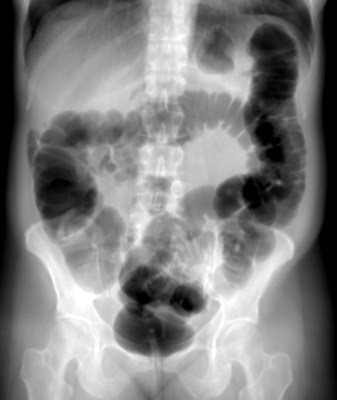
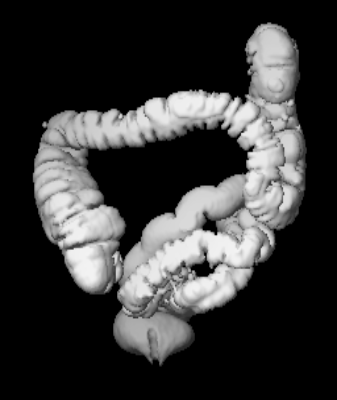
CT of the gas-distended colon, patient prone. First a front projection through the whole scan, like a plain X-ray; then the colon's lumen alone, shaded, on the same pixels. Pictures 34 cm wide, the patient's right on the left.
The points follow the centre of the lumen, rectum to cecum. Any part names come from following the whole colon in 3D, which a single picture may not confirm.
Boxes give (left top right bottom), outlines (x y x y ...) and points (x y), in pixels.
Rectum: (163 356) -> (149 335) -> (146 329) -> (161 321).
Upper rectum or lowest sigmoid colon: (161 321) -> (172 300) -> (144 288).
Sigmoid colon: (144 288) -> (137 268) -> (158 241) -> (186 227) -> (210 202) -> (239 191) -> (261 212) -> (260 231) -> (262 243) -> (242 257) -> (209 242) -> (174 255) -> (144 279) -> (128 296) -> (151 295) -> (182 284) -> (195 300) -> (186 299) -> (213 289) -> (236 276).
Sigmoid-descending junction: (236 276) -> (239 253) -> (235 228) -> (231 212).
Descending colon: (231 212) -> (246 190) -> (278 184) -> (277 150) -> (258 121) -> (273 91) -> (271 57).
Splenic flexure: (271 57) -> (266 42) -> (274 65).
Transverse colon: (274 65) -> (271 103) -> (284 140) -> (291 177) -> (283 209) -> (259 199) -> (267 162) -> (252 127) -> (217 110) -> (178 115) -> (143 126) -> (110 133).
Right colic (hepatic) flexure: (110 133) -> (79 129) -> (62 153).
Ascending colon: (62 153) -> (59 185) -> (68 204).
Cecum-ascending junction: (68 204) -> (84 223).
Cecum: (84 223) -> (89 258) -> (91 266).
Length along the centre, lowest rectum to cecum: 202 cm. Lumen volume: 1,940 mL gas, 90 mL fluid. Most fluid lies in the sigmoid colon (40 mL). The lumen is widest in the ascending colon (5.5 cm). Above the iliac crests, the splenic flexure rises 17 cm and the hepatic flexure 8 cm. A sigmoid loop reaches 2 cm above the iliac crests.